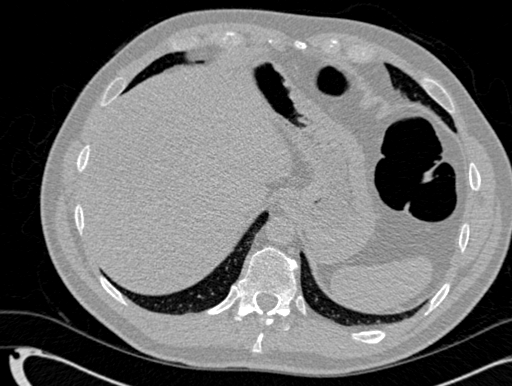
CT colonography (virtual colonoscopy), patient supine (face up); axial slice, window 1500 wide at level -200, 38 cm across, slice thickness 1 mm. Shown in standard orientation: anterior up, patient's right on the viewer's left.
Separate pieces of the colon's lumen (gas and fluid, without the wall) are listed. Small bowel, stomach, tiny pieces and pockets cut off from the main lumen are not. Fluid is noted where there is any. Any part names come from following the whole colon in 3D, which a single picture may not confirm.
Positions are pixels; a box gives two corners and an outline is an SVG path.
The slice lies about 19 cm above the top of the iliac crests. Colon lumen: 2 pieces.
1. Transverse colon, on the patient's left: x1=317 y1=67 x2=346 y2=94; 1.8 cm wide.
2. Left colic (splenic) flexure, on the patient's left: x1=375 y1=118 x2=455 y2=221; 3.9 cm wide.
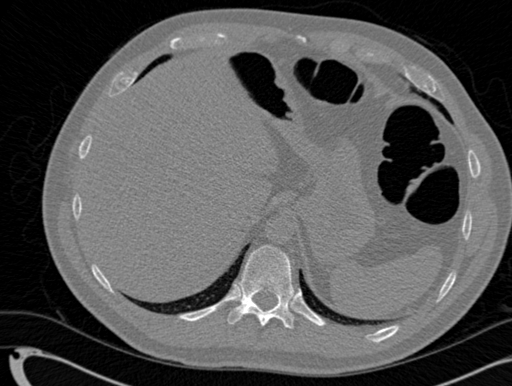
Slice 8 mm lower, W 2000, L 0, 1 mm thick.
4 separate pieces of colon lumen.
1. Transverse colon, on the patient's left: x1=296 y1=59 x2=356 y2=103; 2.8 cm wide.
2. Transverse colon, on the patient's left: x1=351 y1=85 x2=362 y2=101; 0.5 cm wide.
3. Left colic (splenic) flexure, on the patient's left: outline M405 106H416L429 114L438 133L437 139H431L428 144H441L443 157L430 166L422 165L419 168L423 170L408 180L401 200L395 203L382 194L378 171L382 162L393 161L382 151L390 146L383 138L387 121L395 110Z; 3.5 cm wide.
4. Descending colon near the left colic (splenic) flexure, on the patient's left: x1=406 y1=168 x2=458 y2=223; 3.3 cm wide.
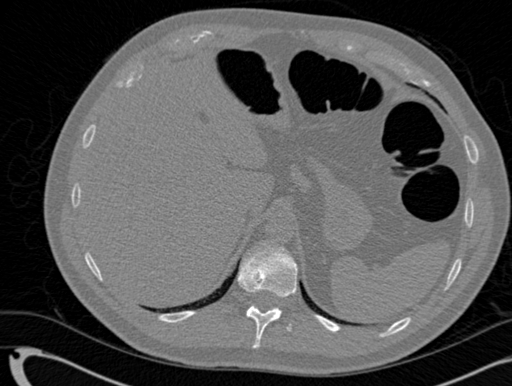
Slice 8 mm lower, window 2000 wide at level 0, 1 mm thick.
Colon lumen: 3 pieces.
1. Transverse colon, on the patient's left: x1=289 y1=51 x2=381 y2=113; 3.2 cm wide.
2. Left colic (splenic) flexure running into the transverse colon, on the patient's left: x1=382 y1=102 x2=443 y2=168; 3.7 cm wide.
3. Descending colon near the left colic (splenic) flexure, on the patient's left: x1=402 y1=166 x2=458 y2=221; 3.4 cm wide.